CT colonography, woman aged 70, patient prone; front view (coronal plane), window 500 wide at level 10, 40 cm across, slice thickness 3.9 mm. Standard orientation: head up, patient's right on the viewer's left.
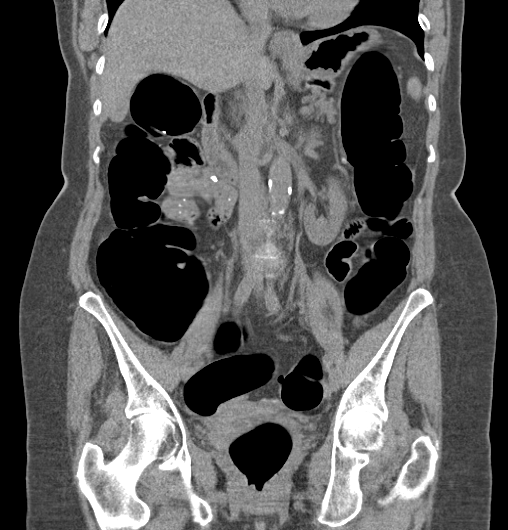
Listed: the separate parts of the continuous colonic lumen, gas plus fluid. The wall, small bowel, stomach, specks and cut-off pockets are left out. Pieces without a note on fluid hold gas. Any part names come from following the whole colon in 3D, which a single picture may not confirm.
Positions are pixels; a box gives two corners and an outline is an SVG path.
The open lumen of the colon shows in 10 places.
1. Ascending colon, on the patient's right: x1=98 y1=227 x2=206 y2=340; 5.3 cm wide.
2. Transverse colon, on the patient's right: x1=109 y1=139 x2=167 y2=227; 3.1 cm wide.
3. Hepatic flexure, on the patient's right: x1=131 y1=76 x2=200 y2=133; 3.5 cm wide.
4. Sigmoid colon, on the patient's right: outline M240 356H262L269 360L272 367L264 382L219 402L210 413L193 409L185 397L188 383L207 366Z; 3.0 cm wide.
5. Cecum, on the patient's right: x1=217 y1=326 x2=237 y2=349; 1.4 cm wide.
6. Rectum, near the midline: outline M266 426L282 430L288 437L290 446L282 465L262 482L260 489L254 481H249L246 473L236 464L230 450L239 439Z; 3.5 cm wide.
7. Sigmoid colon, on the patient's left: x1=282 y1=373 x2=321 y2=409; 2.4 cm wide.
8. Sigmoid colon, on the patient's left: x1=298 y1=357 x2=320 y2=377; 1.2 cm wide.
9. Descending colon near the left colic (splenic) flexure, on the patient's left: x1=342 y1=54 x2=410 y2=217; 4.3 cm wide.
10. Sigmoid colon near the descending colon, on the patient's left: outline M385 238L398 239L406 247L408 258L402 266L404 275L375 305L366 310H353L347 303V286L365 266L373 263L382 264L375 246Z; 2.7 cm wide.